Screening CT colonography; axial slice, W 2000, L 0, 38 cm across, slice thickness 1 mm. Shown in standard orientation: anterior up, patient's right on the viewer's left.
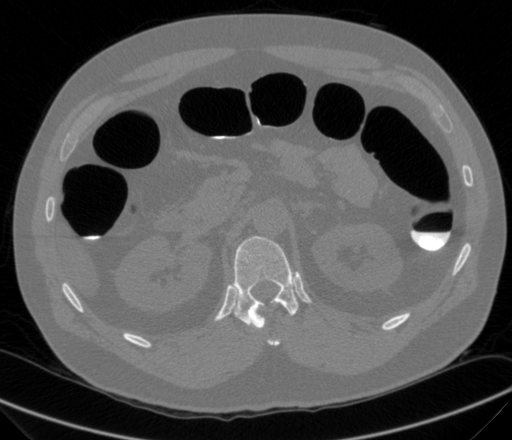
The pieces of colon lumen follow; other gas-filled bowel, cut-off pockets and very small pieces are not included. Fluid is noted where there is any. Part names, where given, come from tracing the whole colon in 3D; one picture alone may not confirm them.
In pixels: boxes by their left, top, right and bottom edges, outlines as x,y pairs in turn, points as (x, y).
Position: supine (lying on the back), as the fluid layers on the back side.
Height: about 13 cm above the iliac crests. 7 separate pieces of colon lumen.
| Part | Side | Place | Width | Content |
| --- | --- | --- | --- | --- |
| ascending colon near the right colic (hepatic) flexure | on the patient's right | (l=62, t=165, r=126, b=240) | 4.4 cm | under 5% fluid, contrast-tagged, about 540 HU, up to 6 mm deep, fluid at (l=82, t=233, r=100, b=240) |
| transverse colon | on the patient's right | (l=94, t=112, r=158, b=167) | 4.1 cm | gas |
| transverse colon | on the patient's right | (l=179, t=88, r=250, b=139) | 3.8 cm | fluid fills about 5%, tagged (320 HU), up to 4 mm deep, fluid at (l=211, t=135, r=237, b=139) |
| transverse colon | near the midline | (l=250, t=73, r=305, b=126) | 3.8 cm | gas |
| transverse colon | on the patient's left | (l=313, t=84, r=363, b=138) | 3.7 cm | gas |
| descending colon | on the patient's left | outline (377,107,399,112,433,148,447,176,445,199,431,200,410,192,388,175,374,151,365,149,361,136,368,115) | 3.9 cm | gas |
| descending colon | on the patient's left | (l=412, t=213, r=451, b=250) | 2.4 cm | about 65% fluid, tagged (1070 HU), up to 20 mm deep, fluid at (l=412, t=224, r=449, b=250) |